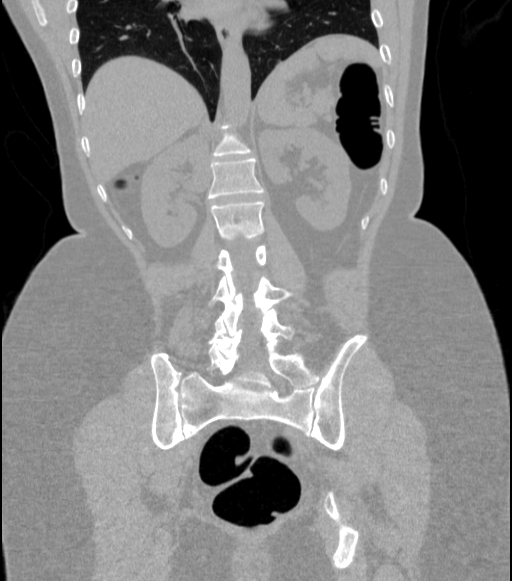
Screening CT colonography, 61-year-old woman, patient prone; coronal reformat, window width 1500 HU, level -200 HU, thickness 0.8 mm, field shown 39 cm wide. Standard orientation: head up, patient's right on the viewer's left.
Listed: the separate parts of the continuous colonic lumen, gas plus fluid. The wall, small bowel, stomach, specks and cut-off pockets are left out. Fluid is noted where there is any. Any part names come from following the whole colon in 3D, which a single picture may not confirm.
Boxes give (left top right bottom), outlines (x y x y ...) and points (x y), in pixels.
4 separate pieces of colon lumen.
| Part | Side | Place | Width |
| --- | --- | --- | --- |
| upper rectum or lowest sigmoid colon | near the midline | (200 427 250 484) | 2.6 cm |
| rectum | near the midline | outline (261 457 277 460 296 477 300 488 296 503 284 511 272 510 269 515 274 518 271 521 250 526 218 516 213 508 215 498 235 483 251 478 254 475 251 468) | 3.6 cm |
| sigmoid colon | near the midline | (275 440 287 451) | 0.8 cm |
| descending colon running into the splenic flexure | on the patient's left | (336 63 382 168) | 2.7 cm |